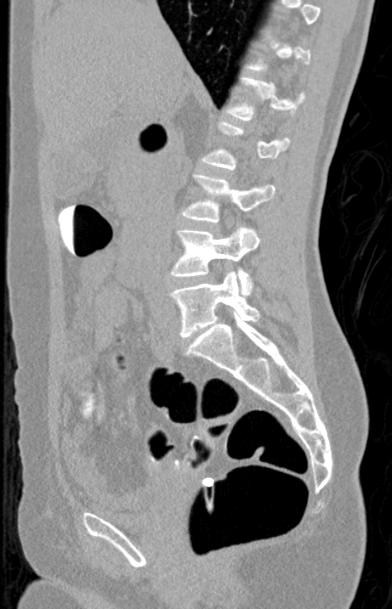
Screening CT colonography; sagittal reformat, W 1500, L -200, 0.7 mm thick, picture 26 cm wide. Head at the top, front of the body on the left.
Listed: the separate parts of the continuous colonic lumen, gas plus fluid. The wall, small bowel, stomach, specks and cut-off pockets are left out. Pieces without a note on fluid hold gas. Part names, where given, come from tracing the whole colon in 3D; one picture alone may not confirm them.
Positions are pixels; a box gives two corners and an outline is an SVG path.
Patient prone: fluid settles along the anterior wall.
The plane lies 2 cm right of the midline. The open lumen of the colon shows in 7 places.
1. Transverse colon: x1=58 y1=205 x2=111 y2=255; 2.9 cm wide; about 30% fluid, contrast-tagged, about 760 HU, up to 13 mm deep, fluid at x1=58 y1=205 x2=76 y2=253.
2. Right colic (hepatic) flexure: x1=141 y1=125 x2=165 y2=151; 1.5 cm wide.
3. Sigmoid colon: x1=149 y1=433 x2=172 y2=457; 0.9 cm wide.
4. Sigmoid colon: x1=151 y1=368 x2=195 y2=422; 2.0 cm wide.
5. Rectum: x1=189 y1=466 x2=307 y2=553; 4.7 cm wide.
6. Sigmoid colon: x1=202 y1=379 x2=237 y2=417; 2.1 cm wide.
7. Upper rectum or lowest sigmoid colon: outline M252 411L269 413L296 442L306 459L304 472L260 460L265 450L264 445L258 446L248 457L229 455L228 440L235 424Z; 2.3 cm wide.